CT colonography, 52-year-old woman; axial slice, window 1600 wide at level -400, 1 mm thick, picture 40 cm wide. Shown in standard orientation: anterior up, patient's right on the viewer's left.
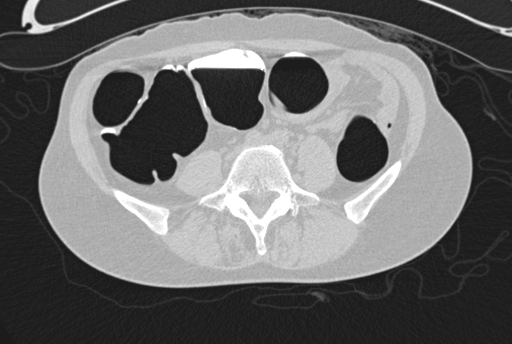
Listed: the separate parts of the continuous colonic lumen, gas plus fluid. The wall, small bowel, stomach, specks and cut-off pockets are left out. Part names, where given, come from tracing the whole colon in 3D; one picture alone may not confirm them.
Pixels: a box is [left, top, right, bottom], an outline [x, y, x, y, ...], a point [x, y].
Patient prone (face down): fluid settles along the anterior wall.
The slice lies about 1 cm below the top of the iliac crests. Colon lumen: 4 pieces.
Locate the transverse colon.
On the patient's right, [93, 72, 143, 125], 3.2 cm wide, gas-filled, no fluid; on the patient's left, [269, 52, 327, 112], 4.0 cm wide, 5% of it is fluid, tagged bright, near 640 HU, up to 5 mm deep, fluid at [285, 52, 304, 57].
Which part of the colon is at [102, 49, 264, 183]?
Ascending colon running into the cecum, 5.0 cm wide, fluid fills about 10%, contrast-tagged, about 820 HU, up to 20 mm deep, fluid at [164, 49, 264, 73] and [103, 127, 113, 133].
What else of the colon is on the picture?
Sigmoid-descending junction, on the patient's left, [337, 117, 387, 181], 3.7 cm wide, gas only.